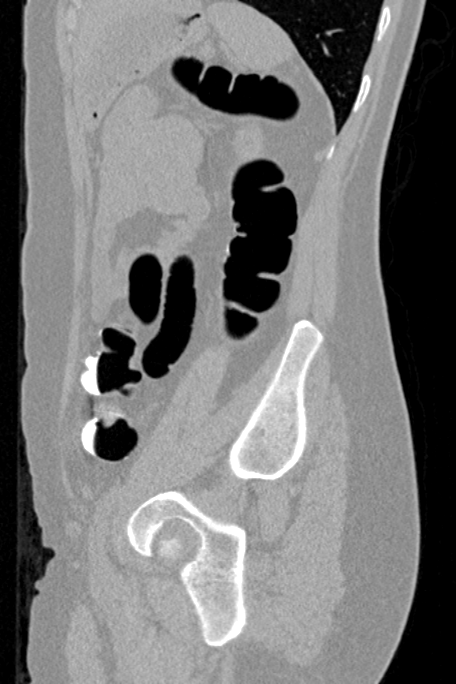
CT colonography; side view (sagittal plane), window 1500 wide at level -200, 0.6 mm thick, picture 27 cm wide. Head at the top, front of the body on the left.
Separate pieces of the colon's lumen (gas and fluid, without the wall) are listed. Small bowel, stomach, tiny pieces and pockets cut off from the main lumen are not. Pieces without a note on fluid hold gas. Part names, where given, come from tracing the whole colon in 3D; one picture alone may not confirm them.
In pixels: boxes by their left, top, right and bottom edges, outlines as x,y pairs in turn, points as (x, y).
Patient prone (lying on the front): fluid settles along the front wall.
The plane lies 7 cm left of the midline. Colon lumen: 5 pieces.
Transverse colon at outline (105,329,116,330,133,341,132,354,127,359,127,368,138,371,140,379,127,381,118,388,93,394,82,383,83,374,87,369,86,359,95,356,98,352,114,354,116,351,104,342): 2.1 cm wide, 25% of it is fluid, contrast-tagged, about 960 HU, up to 12 mm deep, fluid at (l=82, t=352, r=101, b=394). Sigmoid colon at (l=82, t=418, r=136, b=459): 1.9 cm wide, fluid fills about 25%, tagged (850 HU), up to 9 mm deep, fluid at (l=82, t=418, r=97, b=455). Descending colon running into the splenic flexure at outline (180,59,192,59,202,64,198,83,210,67,229,72,229,94,239,75,254,74,260,81,272,76,278,83,289,87,297,107,285,118,211,107,174,74,173,67): 2.1 cm wide. Descending colon at (l=224, t=161, r=296, b=312): 3.0 cm wide. Junction of the sigmoid and descending colon at (l=226, t=310, r=256, b=336): 1.2 cm wide.